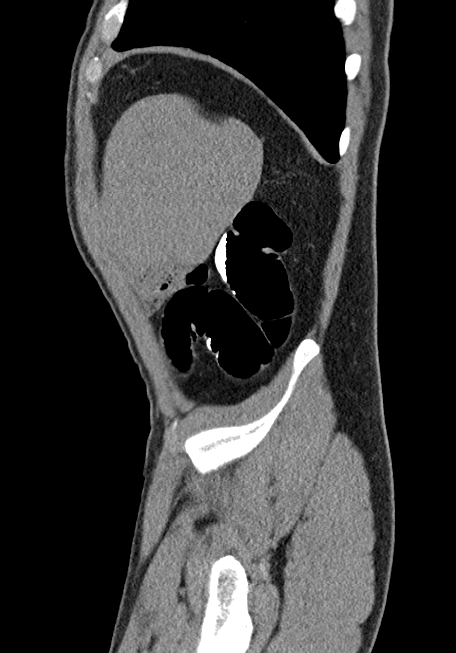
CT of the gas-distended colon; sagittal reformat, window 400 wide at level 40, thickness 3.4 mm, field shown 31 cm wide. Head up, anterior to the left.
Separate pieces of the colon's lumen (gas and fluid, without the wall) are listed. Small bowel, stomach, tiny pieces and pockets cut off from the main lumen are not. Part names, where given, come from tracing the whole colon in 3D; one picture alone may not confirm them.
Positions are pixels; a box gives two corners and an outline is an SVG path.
Position: prone, as the fluid layers on the anterior side.
The plane lies 11 cm left of the midline. The open lumen of the colon shows in 3 places.
| Part | Place | Width | Content |
| --- | --- | --- | --- |
| sigmoid colon near the descending colon | outline M197 287L205 289L207 295L222 291L232 298L272 349L266 362L261 359L247 373L228 370L220 362L221 350L213 349L208 331L200 334L193 321L188 322L189 329L185 331L187 358L181 362L173 356L164 335L167 310L177 294Z | 3.0 cm | gas-filled; some tagged residue lies along the wall |
| descending colon | outline M251 202L268 207L290 234L289 244L281 249L271 245L256 249L263 255H275L270 259L281 264L290 296L291 309L287 313L270 317L254 313L245 306L232 283L223 280L216 265V249L222 236L231 233L233 238L243 237L234 222Z | 3.3 cm | about 10% fluid, tagged bright, near 1060 HU, up to 10 mm deep, fluid at x1=215 y1=235 x2=229 y2=281 |
| descending colon near the sigmoid colon | x1=264 y1=321 x2=287 y2=345 | 1.2 cm | gas only |